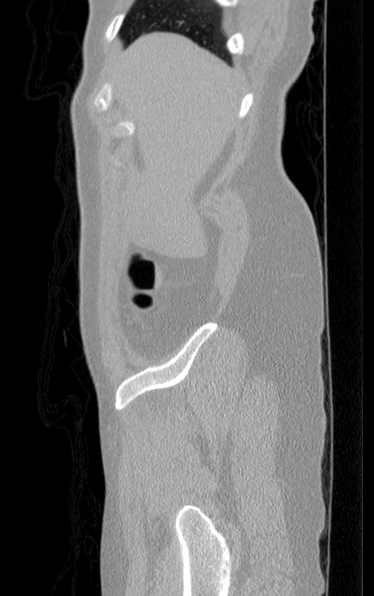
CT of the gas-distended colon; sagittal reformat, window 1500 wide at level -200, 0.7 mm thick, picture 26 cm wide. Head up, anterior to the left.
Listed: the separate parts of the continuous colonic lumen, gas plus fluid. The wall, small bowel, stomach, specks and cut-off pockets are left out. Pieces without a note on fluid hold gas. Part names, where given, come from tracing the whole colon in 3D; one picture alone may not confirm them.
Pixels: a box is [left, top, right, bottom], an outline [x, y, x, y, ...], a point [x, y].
The fluid lies against the back wall of the bowel, so the patient is supine (face up).
The plane lies 12 cm right of the midline. 2 separate pieces of colon lumen.
1. Cecum: [129, 258, 164, 288]; 1.9 cm wide; about 30% fluid, untagged (30 HU), up to 8 mm deep, fluid at [153, 262, 164, 288].
2. Cecum: [135, 295, 150, 306]; 0.8 cm wide.